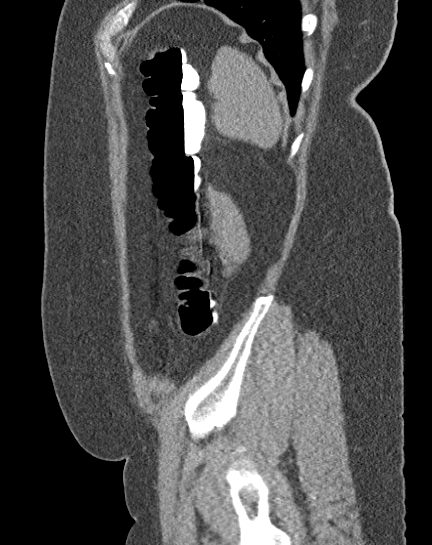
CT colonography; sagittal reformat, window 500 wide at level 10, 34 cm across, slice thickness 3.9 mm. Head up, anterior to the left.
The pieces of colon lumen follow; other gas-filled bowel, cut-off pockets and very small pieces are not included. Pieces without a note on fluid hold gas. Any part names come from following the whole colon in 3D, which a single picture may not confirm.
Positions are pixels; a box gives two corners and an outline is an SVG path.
Patient supine: fluid settles along the posterior wall.
The plane lies 11 cm left of the midline. The open lumen of the colon shows in 3 places.
Descending colon running into the left colic (splenic) flexure at x1=141 y1=49 x2=204 y2=233: 4.2 cm wide, 25% of it is fluid, contrast-tagged, about 1270 HU, up to 20 mm deep, fluid at x1=179 y1=50 x2=204 y2=155 and x1=191 y1=157 x2=199 y2=190. Descending colon at x1=177 y1=277 x2=196 y2=287: 0.7 cm wide. Junction of the sigmoid and descending colon at x1=180 y1=291 x2=216 y2=334: 2.0 cm wide, fluid fills about 10%, tagged (340 HU), up to 7 mm deep, fluid at x1=208 y1=300 x2=216 y2=321.